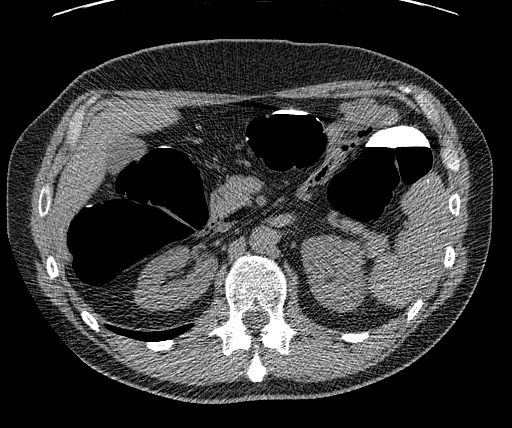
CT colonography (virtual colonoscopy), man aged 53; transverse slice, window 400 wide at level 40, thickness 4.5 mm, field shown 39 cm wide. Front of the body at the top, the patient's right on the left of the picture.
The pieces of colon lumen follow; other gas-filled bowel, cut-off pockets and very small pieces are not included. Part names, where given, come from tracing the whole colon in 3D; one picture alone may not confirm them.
Boxes give (left top right bottom), outlines (x y x y ...) and points (x y), in pixels.
Patient prone: fluid settles along the anterior wall.
The slice lies about 13 cm above the top of the iliac crests. 4 separate pieces of colon lumen.
| Part | Side | Place | Width | Content |
| --- | --- | --- | --- | --- |
| loop of colon | on the patient's right | outline (116 201 147 206 192 231 136 258 109 279 87 282 74 268 75 256 69 245 72 223 82 210 97 205 106 210 107 203) | 4.9 cm | gas only |
| loop of colon | on the patient's right | outline (157 149 180 152 189 165 196 168 207 213 203 224 194 226 165 203 152 202 149 196 145 199 131 197 126 187 122 191 117 187 118 177 129 166 138 166 145 156) | 4.0 cm | gas-filled, no fluid |
| loop of colon | near the midline | (248 110 322 169) | 4.1 cm | about 5% fluid, tagged bright, near 1170 HU, up to 5 mm deep, fluid at (275 110 307 115) |
| loop of colon | on the patient's left | outline (396 127 411 127 424 136 430 152 429 168 412 181 405 181 396 149 391 148 397 182 380 213 361 220 340 210 329 197 331 182 359 159 373 135) | 4.1 cm | 20% of it is fluid, tagged (1500 HU), up to 18 mm deep, fluid at (366 127 428 149) |